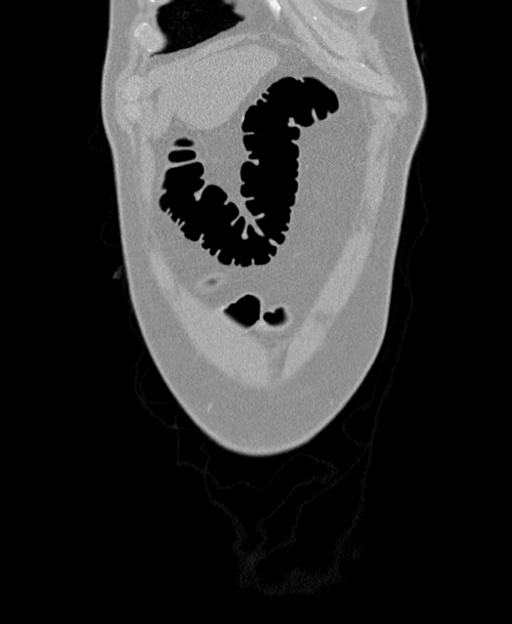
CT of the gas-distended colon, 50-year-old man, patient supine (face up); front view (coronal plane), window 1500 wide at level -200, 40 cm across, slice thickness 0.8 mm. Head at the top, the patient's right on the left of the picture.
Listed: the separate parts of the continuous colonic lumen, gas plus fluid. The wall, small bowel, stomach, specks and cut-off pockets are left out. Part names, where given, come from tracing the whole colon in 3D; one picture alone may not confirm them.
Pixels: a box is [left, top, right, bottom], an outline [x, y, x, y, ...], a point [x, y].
The open lumen of the colon shows in 3 places.
1. Transverse colon near the hepatic flexure, across the midline: outline [288, 77, 318, 81, 334, 93, 337, 108, 320, 119, 312, 107, 313, 121, 306, 126, 287, 119, 286, 125, 299, 132, 290, 139, 298, 151, 297, 185, 287, 230, 280, 231, 283, 241, 267, 239, 274, 254, 269, 252, 264, 263, 253, 257, 247, 265, 236, 264, 234, 257, 224, 263, 220, 248, 211, 254, 202, 246, 202, 232, 196, 240, 186, 237, 181, 230, 186, 221, 179, 223, 168, 206, 162, 208, 166, 173, 199, 163, 203, 183, 194, 200, 208, 185, 217, 186, 226, 195, 222, 203, 238, 211, 229, 224, 243, 217, 240, 238, 248, 239, 249, 225, 264, 237, 256, 220, 265, 213, 253, 214, 246, 202, 255, 197, 241, 193, 243, 164, 260, 162, 249, 157, 253, 152, 244, 142, 255, 132, 242, 126, 249, 108, 267, 101, 262, 94]; 3.5 cm wide; gas only.
2. Hepatic flexure, on the patient's right: [169, 151, 194, 161]; 0.8 cm wide; filled with gas.
3. Hepatic flexure, on the patient's right: [176, 139, 191, 146]; 0.6 cm wide; gas-filled, no fluid.